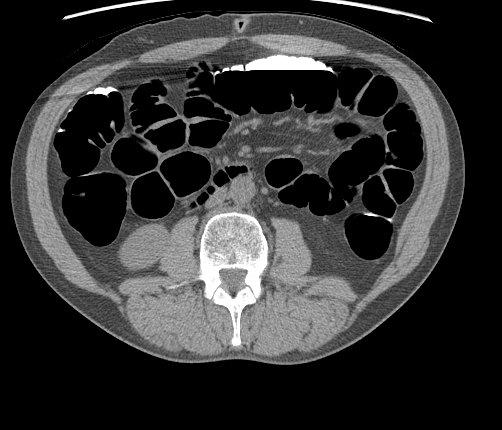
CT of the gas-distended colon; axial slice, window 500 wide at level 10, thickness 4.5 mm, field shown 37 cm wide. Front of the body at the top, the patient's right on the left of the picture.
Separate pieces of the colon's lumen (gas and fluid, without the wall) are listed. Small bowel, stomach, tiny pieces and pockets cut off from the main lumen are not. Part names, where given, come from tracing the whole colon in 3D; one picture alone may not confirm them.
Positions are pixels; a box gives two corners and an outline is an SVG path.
Patient prone (lying on the front): fluid settles along the anterior wall.
The slice lies about 5 cm above the iliac crests. 4 separate pieces of colon lumen.
1. Transverse colon, on the patient's right: outline M98 88H112L119 96L121 124L118 129L116 119L110 118L108 129L112 136L109 141L97 127L94 128L103 145L89 136L85 140L97 149V160L85 172L71 175L63 168L55 144L56 136L67 131L62 124L84 94Z; 2.6 cm wide; fluid fills about 5%, contrast-tagged, about 790 HU, up to 8 mm deep, fluid at x1=86 y1=88 x2=115 y2=98.
2. Ascending colon, on the patient's right: x1=63 y1=174 x2=125 y2=244; 3.2 cm wide; gas-filled, no fluid.
3. Transverse colon, on the patient's left: x1=201 y1=57 x2=335 y2=112; 3.6 cm wide; about 20% fluid, tagged bright, near 1050 HU, up to 13 mm deep, fluid at x1=218 y1=57 x2=331 y2=74.
4. Descending colon, on the patient's left: x1=347 y1=216 x2=388 y2=258; 2.6 cm wide; filled with gas.
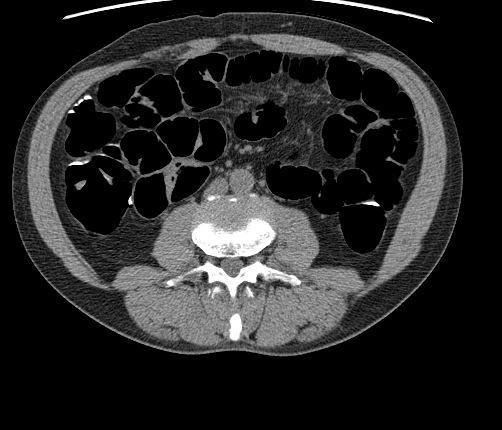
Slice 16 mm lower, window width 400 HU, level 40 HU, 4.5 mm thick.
Colon lumen: 3 pieces.
1. Transverse colon, on the patient's right: outline M87 102L89 103L88 113L108 115L112 120L113 129L109 138L101 145L90 149H80L79 153L75 155L67 149V141L76 124L75 121H69V116L71 114L75 115L78 112L75 108Z; 2.5 cm wide; gas, with bright residue at its wall.
2. Ascending colon, on the patient's right: outline M98 157L117 162L129 175L127 178L117 176L94 165L112 189L116 187L115 181L130 186L127 205L122 213L106 219L112 224V228L106 232L85 224L74 214L67 201L68 189H73L77 194L89 180L82 177L69 183L68 169L71 166L91 164Z; 2.9 cm wide; gas-filled; some tagged residue lies along the wall.
3. Descending colon, on the patient's left: x1=342 y1=206 x2=383 y2=250; 2.8 cm wide; gas, with bright residue at its wall.
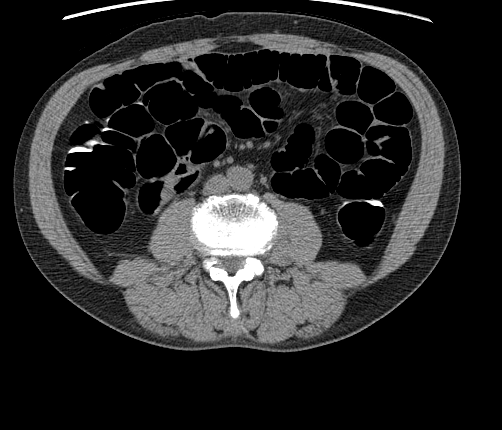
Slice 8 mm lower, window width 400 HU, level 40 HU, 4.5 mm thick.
The open lumen of the colon shows in 5 places.
1. Ascending colon near the cecum, on the patient's right: x1=65 y1=146 x2=134 y2=232; 3.1 cm wide; a little fluid, tagged bright, near 880 HU, up to 4 mm deep, fluid at x1=70 y1=148 x2=91 y2=153.
2. Transverse colon, on the patient's right: x1=77 y1=126 x2=93 y2=137; 0.6 cm wide; filled with gas.
3. Cecum-ascending junction, on the patient's right: x1=104 y1=131 x2=131 y2=146; 0.8 cm wide; no fluid.
4. Cecum near the ascending colon, on the patient's right: x1=110 y1=106 x2=152 y2=134; 2.0 cm wide; filled with gas.
5. Descending colon, on the patient's left: x1=339 y1=203 x2=382 y2=237; 2.4 cm wide; gas, with bright residue at its wall.